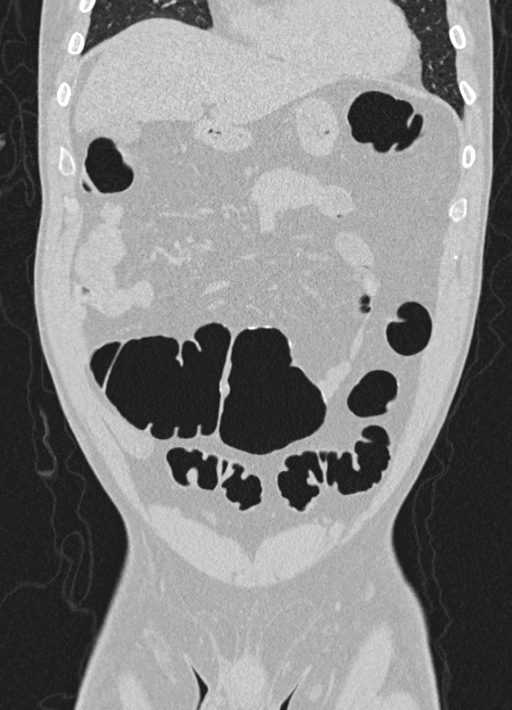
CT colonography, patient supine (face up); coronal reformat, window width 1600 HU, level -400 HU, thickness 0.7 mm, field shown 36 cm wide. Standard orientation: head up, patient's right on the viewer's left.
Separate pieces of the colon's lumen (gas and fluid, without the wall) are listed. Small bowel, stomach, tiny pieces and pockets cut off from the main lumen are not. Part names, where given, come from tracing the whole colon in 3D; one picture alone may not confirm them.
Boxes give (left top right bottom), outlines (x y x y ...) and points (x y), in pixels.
The open lumen of the colon shows in 11 places.
1. Loop of colon, on the patient's right: (85 138 132 191); 2.5 cm wide; gas only.
2. Loop of colon, on the patient's right: outline (113 342 118 342 119 345 106 370 102 384 100 385 95 378 94 372 91 368 92 357 98 349 105 345 112 344); 1.4 cm wide; no fluid.
3. Loop of colon, on the patient's right: (106 323 229 438); 5.3 cm wide; gas only.
4. Loop of colon, on the patient's right: outline (174 448 182 448 188 453 197 451 201 453 201 459 203 461 209 456 215 457 216 483 212 489 199 485 198 469 194 466 190 467 185 473 187 484 180 483 174 477 171 465 167 459 167 454); 1.5 cm wide; no fluid.
5. Loop of colon, near the midline: (220 328 325 453); 5.9 cm wide; gas, with bright residue at its wall.
6. Loop of colon, near the midline: outline (235 464 242 468 239 476 242 480 245 480 249 476 254 476 258 479 261 489 258 496 260 500 259 502 252 504 245 509 240 509 240 502 230 500 227 496 227 488 222 486 224 482 233 475 235 471 233 465); 1.7 cm wide; gas-filled, no fluid.
7. Loop of colon, on the patient's left: outline (306 452 315 454 322 480 319 481 311 469 307 470 306 484 312 487 316 486 318 492 300 510 291 505 288 498 282 495 278 484 278 476 281 472 289 470 285 463 288 457 301 456); 1.9 cm wide; gas only.
8. Loop of colon, on the patient's left: outline (370 426 382 428 387 436 388 443 385 446 389 458 386 467 380 471 380 478 373 481 370 487 342 493 336 480 330 485 328 483 327 457 325 456 323 461 320 453 325 456 334 453 337 460 343 453 348 453 352 469 359 471 359 455 355 451 355 446 358 441 364 444 372 442 363 435 364 429); 2.1 cm wide; filled with gas.
9. Loop of colon, on the patient's left: (348 91 421 151); 3.5 cm wide; gas-filled, no fluid.
10. Loop of colon, on the patient's left: (348 371 396 415); 2.4 cm wide; gas only.
11. Loop of colon, on the patient's left: (387 303 430 354); 2.3 cm wide; gas only.